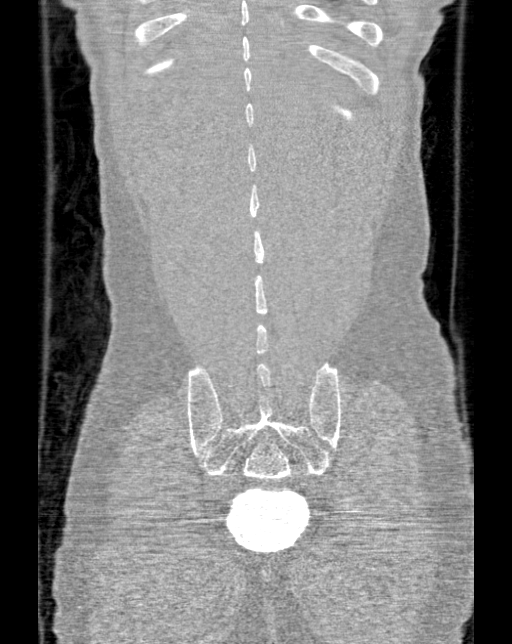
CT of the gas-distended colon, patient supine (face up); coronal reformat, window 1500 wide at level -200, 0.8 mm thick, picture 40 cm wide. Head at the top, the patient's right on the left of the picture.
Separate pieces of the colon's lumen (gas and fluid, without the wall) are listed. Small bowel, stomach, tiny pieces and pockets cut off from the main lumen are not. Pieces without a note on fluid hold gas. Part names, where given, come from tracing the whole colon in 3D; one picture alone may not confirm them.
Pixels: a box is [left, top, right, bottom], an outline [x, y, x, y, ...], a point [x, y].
One piece of colon lumen.
1. Rectum near the sigmoid colon, near the midline: [226, 489, 308, 551]; 4.8 cm wide; fluid-filled, almost no gas, tagged (880 HU).